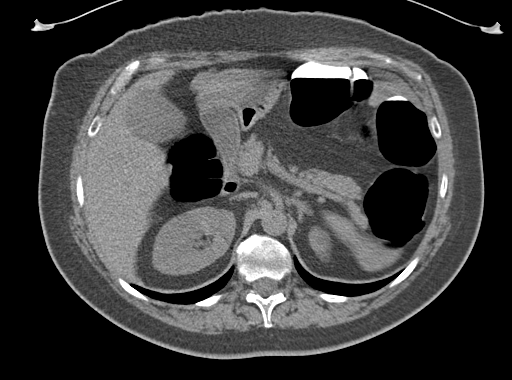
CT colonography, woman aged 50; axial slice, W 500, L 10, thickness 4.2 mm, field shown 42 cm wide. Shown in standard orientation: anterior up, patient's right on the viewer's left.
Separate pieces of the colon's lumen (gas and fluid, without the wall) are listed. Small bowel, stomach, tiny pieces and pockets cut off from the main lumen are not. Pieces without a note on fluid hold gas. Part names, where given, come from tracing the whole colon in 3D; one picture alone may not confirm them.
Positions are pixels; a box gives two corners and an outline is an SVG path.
Position: prone, as the fluid layers on the front side.
Height: about 14 cm above the iliac crests. Colon lumen: 4 pieces.
Transverse colon running into the hepatic flexure, on the patient's right, at x1=172 y1=137 x2=220 y2=199: 2.5 cm wide. Transverse colon, on the patient's left, at x1=291 y1=62 x2=370 y2=125: 4.4 cm wide, 30% of it is fluid, contrast-tagged, about 790 HU, up to 16 mm deep, fluid at x1=292 y1=62 x2=367 y2=81. Descending colon, on the patient's left, at x1=365 y1=170 x2=426 y2=241: 4.6 cm wide. Descending colon near the splenic flexure, on the patient's left, at x1=377 y1=96 x2=435 y2=164: 4.1 cm wide, under 5% fluid, tagged (570 HU), up to 5 mm deep, fluid at x1=387 y1=96 x2=407 y2=101.
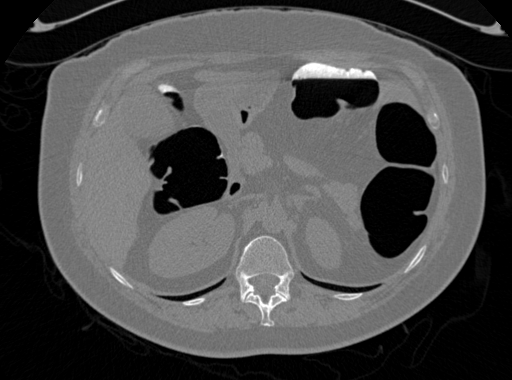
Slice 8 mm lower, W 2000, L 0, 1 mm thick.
Colon lumen: 5 pieces.
Transverse colon running into the hepatic flexure, on the patient's right, at x1=151 y1=127 x2=226 y2=213: 4.0 cm wide. Transverse colon, on the patient's right, at outline M162 85L170 86L175 89V93L178 95L181 101L182 107L180 109L173 104L174 99L170 95H166L164 91H161Z: 0.8 cm wide, about 40% fluid, contrast-tagged, about 710 HU, up to 7 mm deep, fluid at x1=161 y1=85 x2=175 y2=93. Transverse colon, on the patient's left, at x1=292 y1=62 x2=378 y2=118: 3.6 cm wide, fluid fills about 30%, tagged (840 HU), up to 16 mm deep, fluid at x1=294 y1=62 x2=375 y2=80. Descending colon, on the patient's left, at x1=361 y1=167 x2=433 y2=257: 4.3 cm wide. Descending colon near the splenic flexure, on the patient's left, at x1=376 y1=103 x2=435 y2=166: 4.2 cm wide.
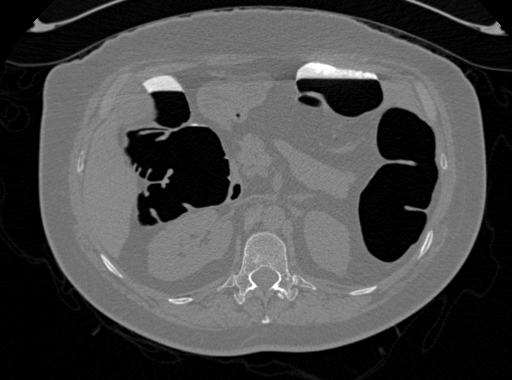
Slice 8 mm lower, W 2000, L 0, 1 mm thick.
The open lumen of the colon shows in 5 places.
Transverse colon running into the hepatic flexure, on the patient's right, at x1=126 y1=127 x2=229 y2=224: 4.4 cm wide. Transverse colon, on the patient's right, at x1=147 y1=75 x2=189 y2=127: 2.5 cm wide, 30% of it is fluid, tagged bright, near 700 HU, up to 15 mm deep, fluid at x1=147 y1=75 x2=182 y2=92. Transverse colon, on the patient's left, at x1=297 y1=62 x2=382 y2=116: 3.7 cm wide, fluid fills about 35%, tagged bright, near 820 HU, up to 16 mm deep, fluid at x1=297 y1=62 x2=377 y2=80. Transverse colon, on the patient's left, at x1=299 y1=96 x2=318 y2=105: 0.6 cm wide. Descending colon near the splenic flexure, on the patient's left, at x1=359 y1=108 x2=437 y2=261: 4.2 cm wide.